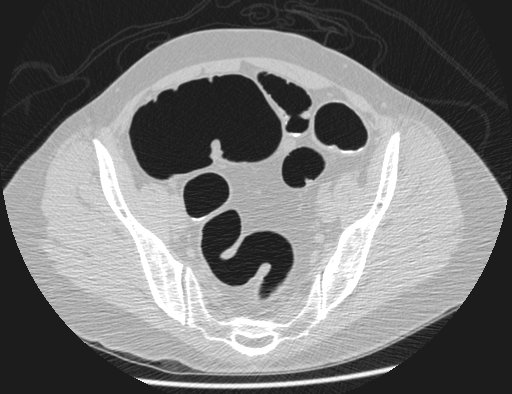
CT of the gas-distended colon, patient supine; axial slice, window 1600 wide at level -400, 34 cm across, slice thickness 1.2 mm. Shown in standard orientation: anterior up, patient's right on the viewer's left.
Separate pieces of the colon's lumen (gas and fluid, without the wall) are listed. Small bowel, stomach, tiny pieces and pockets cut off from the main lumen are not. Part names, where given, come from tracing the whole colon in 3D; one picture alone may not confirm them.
Boxes give (left top right bottom), outlines (x y x y ...) and points (x y), in pixels.
The slice lies about 7 cm below the iliac crests. The open lumen of the colon shows in 4 places.
1. Cecum near the ascending colon, on the patient's right: (130 75 281 178); 5.1 cm wide; gas only.
2. Sigmoid colon, on the patient's right: (184 173 228 216); 2.5 cm wide; no fluid.
3. Sigmoid colon near the rectum, near the midline: outline (230 210 239 218 239 234 218 255 221 260 232 258 244 239 258 232 277 234 290 246 291 265 275 286 265 290 269 292 261 292 262 284 268 282 264 278 272 268 269 262 262 262 245 282 229 284 213 272 203 253 205 225); 2.1 cm wide; gas-filled, no fluid.
4. Junction of the sigmoid and descending colon, on the patient's left: (315 103 366 152); 2.7 cm wide; a trace of fluid.